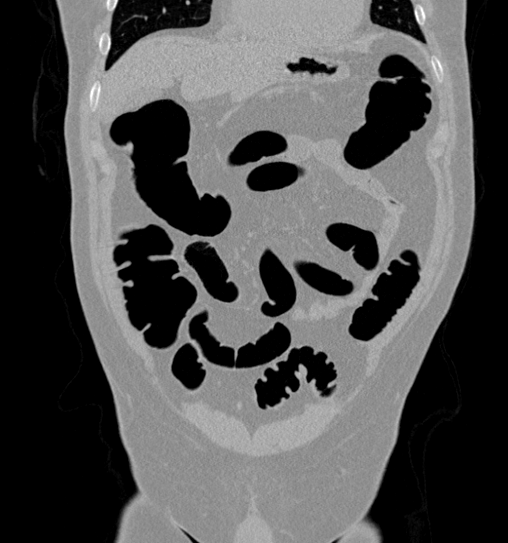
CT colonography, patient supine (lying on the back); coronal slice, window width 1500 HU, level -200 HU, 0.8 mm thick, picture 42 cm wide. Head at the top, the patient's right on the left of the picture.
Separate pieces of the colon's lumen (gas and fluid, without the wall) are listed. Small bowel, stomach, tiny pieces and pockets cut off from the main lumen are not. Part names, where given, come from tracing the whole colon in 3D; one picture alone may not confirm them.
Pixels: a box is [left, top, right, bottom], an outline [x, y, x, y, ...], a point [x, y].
5 separate pieces of colon lumen.
1. Transverse colon running into the hepatic flexure, on the patient's right: outline [164, 99, 183, 108, 189, 126, 186, 152, 172, 164, 185, 162, 185, 172, 200, 201, 205, 194, 215, 199, 220, 196, 229, 207, 225, 226, 213, 235, 189, 234, 154, 212, 137, 189, 131, 158, 133, 142, 129, 139, 120, 144, 111, 136, 112, 124, 119, 116]; 4.7 cm wide; gas-filled, no fluid.
2. Cecum near the ascending colon, on the patient's right: outline [149, 225, 161, 228, 172, 246, 169, 253, 149, 254, 146, 258, 175, 261, 178, 271, 170, 278, 184, 278, 196, 293, 179, 321, 174, 340, 162, 347, 145, 339, 150, 322, 141, 329, 132, 324, 123, 287, 131, 288, 134, 282, 124, 281, 118, 274, 132, 262, 127, 259, 118, 265, 114, 259, 115, 249, 129, 241, 122, 237, 124, 234]; 4.1 cm wide; gas-filled, no fluid.
3. Sigmoid colon, on the patient's left: outline [302, 347, 311, 348, 315, 356, 320, 352, 323, 353, 326, 356, 324, 363, 326, 365, 332, 363, 335, 377, 325, 387, 330, 388, 329, 393, 322, 394, 323, 391, 318, 389, 314, 377, 308, 381, 308, 369, 299, 363, 297, 369, 293, 370, 298, 380, 296, 390, 293, 391, 285, 385, 287, 398, 282, 396, 272, 406, 266, 403, 264, 407, 259, 406, 255, 388, 258, 379, 266, 382, 267, 368, 278, 371, 278, 363, 286, 362, 292, 349, 298, 350]; 1.9 cm wide; no fluid.
4. Splenic flexure running into the transverse colon, on the patient's left: outline [391, 56, 406, 58, 422, 73, 420, 81, 429, 87, 424, 96, 429, 99, 430, 108, 423, 112, 422, 125, 410, 130, 391, 153, 370, 167, 357, 168, 346, 160, 344, 151, 350, 136, 367, 122, 372, 87, 379, 81, 396, 84, 404, 77, 381, 76, 381, 63]; 4.3 cm wide; no fluid.
5. Descending colon near the sigmoid colon, on the patient's left: outline [406, 251, 413, 252, 416, 256, 417, 281, 404, 298, 403, 304, 395, 309, 390, 320, 379, 331, 366, 340, 355, 337, 349, 330, 355, 311, 367, 299, 379, 299, 372, 289, 381, 274, 392, 274, 388, 268, 393, 260, 406, 266, 411, 264, 401, 256]; 2.5 cm wide; no fluid.